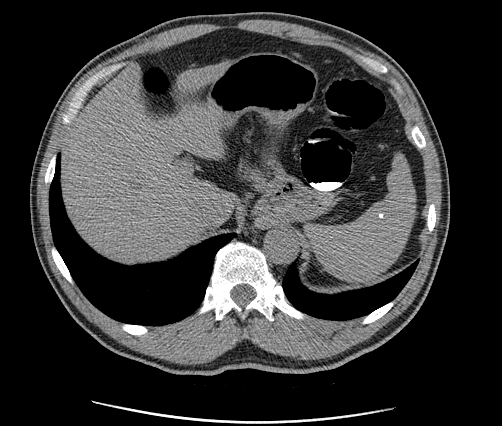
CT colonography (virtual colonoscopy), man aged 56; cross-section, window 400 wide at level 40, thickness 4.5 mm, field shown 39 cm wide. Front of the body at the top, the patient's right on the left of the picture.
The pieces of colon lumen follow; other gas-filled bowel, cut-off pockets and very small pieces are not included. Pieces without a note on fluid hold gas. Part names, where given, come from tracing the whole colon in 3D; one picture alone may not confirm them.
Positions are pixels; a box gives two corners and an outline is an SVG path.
Patient supine (face up): fluid settles along the back wall.
Level: about 16 cm above the iliac crests. Colon lumen: 3 pieces.
1. Splenic flexure, on the patient's left: x1=301 y1=142 x2=350 y2=190; 3.3 cm wide; 15% of it is fluid, contrast-tagged, about 1150 HU, up to 9 mm deep, fluid at x1=310 y1=180 x2=341 y2=190.
2. Splenic flexure, on the patient's left: x1=327 y1=80 x2=382 y2=118; 2.5 cm wide.
3. Splenic flexure, on the patient's left: x1=339 y1=119 x2=368 y2=126; 0.5 cm wide.